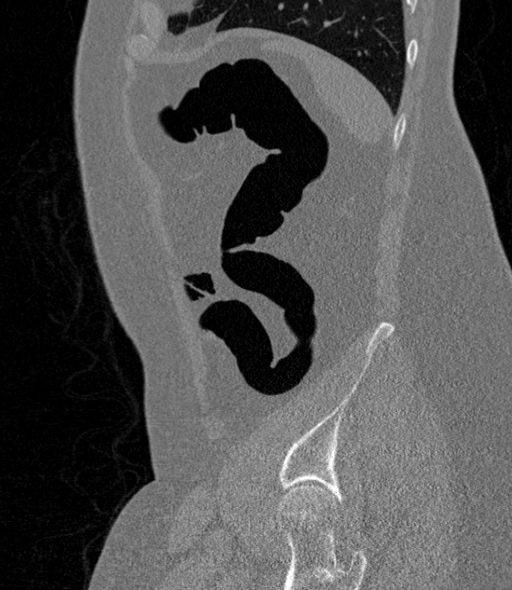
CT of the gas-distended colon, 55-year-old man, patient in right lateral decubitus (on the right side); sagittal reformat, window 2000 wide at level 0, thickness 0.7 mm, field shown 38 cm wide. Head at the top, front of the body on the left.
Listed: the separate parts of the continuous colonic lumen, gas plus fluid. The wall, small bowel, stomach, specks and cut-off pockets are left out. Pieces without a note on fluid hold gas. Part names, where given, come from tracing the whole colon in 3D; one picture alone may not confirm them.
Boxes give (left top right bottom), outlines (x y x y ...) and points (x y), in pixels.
The plane lies 10 cm left of the midline. Colon lumen: one piece.
| Part | Place | Width |
| --- | --- | --- |
| stretch from the sigmoid-descending junction to the splenic flexure | outline (250 58 262 60 289 88 328 149 320 175 302 189 299 202 279 211 279 227 226 250 268 253 290 264 312 290 310 365 297 384 277 394 249 385 225 341 199 320 215 302 244 303 267 334 271 368 298 343 283 307 237 285 222 268 227 211 250 170 281 150 250 139 232 112 229 130 209 133 203 125 200 134 194 127 195 138 186 142 166 133 159 118 164 108 175 110 206 72) | 4.5 cm |